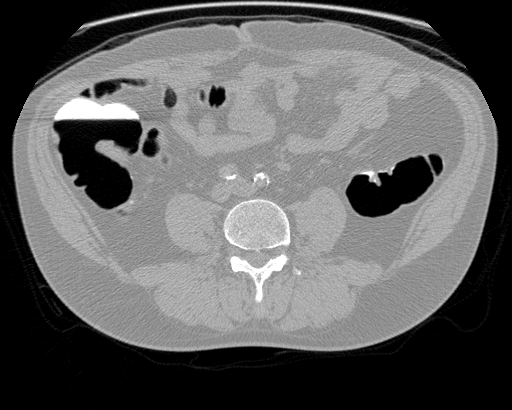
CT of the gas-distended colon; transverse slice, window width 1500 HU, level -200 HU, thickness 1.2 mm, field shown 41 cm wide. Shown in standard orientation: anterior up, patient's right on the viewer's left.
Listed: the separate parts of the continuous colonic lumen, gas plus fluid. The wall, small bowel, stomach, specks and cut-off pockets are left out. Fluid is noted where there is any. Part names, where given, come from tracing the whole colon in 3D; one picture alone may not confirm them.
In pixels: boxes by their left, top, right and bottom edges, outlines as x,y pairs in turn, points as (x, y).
The fluid lies against the anterior wall of the bowel, so the patient is prone.
Level: about 1 cm above the top of the iliac crests. The open lumen of the colon shows in 4 places.
1. Stretch from the ascending colon to the cecum, on the patient's right: outline (75,98,100,105,124,105,135,113,141,129,133,152,111,138,101,138,93,145,97,153,123,168,131,182,127,198,109,208,91,198,86,184,75,183,77,172,69,174,64,167,55,117,64,104); 3.8 cm wide; 25% of it is fluid, tagged (860 HU), up to 19 mm deep, fluid at (l=55, t=98, r=136, b=121).
2. Sigmoid colon, on the patient's right: (l=209, t=88, r=224, b=105); 1.1 cm wide.
3. Descending colon, on the patient's left: outline (418,157,422,157,428,165,432,181,415,199,375,216,363,215,355,210,346,192,355,176,365,175,369,183,380,187,382,182,379,173,391,176,398,163); 2.9 cm wide; gas-filled; some tagged residue lies along the wall.
4. Descending colon, on the patient's left: (l=429, t=155, r=441, b=173); 0.8 cm wide.